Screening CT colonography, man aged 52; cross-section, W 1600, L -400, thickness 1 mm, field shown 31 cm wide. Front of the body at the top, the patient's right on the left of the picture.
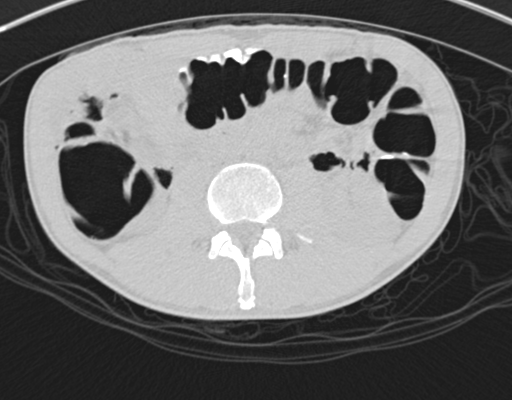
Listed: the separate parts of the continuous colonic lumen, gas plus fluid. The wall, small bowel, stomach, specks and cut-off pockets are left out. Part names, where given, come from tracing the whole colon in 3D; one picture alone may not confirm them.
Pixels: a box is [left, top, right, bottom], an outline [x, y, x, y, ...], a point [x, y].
Patient prone: fluid settles along the front wall.
Level: about 6 cm above the top of the iliac crests. Colon lumen: 10 pieces.
1. Ascending colon, on the patient's right: [60, 143, 151, 238]; 3.7 cm wide; gas only.
2. Ascending colon, on the patient's right: [67, 123, 92, 137]; 0.8 cm wide; gas-filled, no fluid.
3. Transverse colon near the hepatic flexure, near the midline: [186, 48, 271, 128]; 3.0 cm wide; about 10% fluid, tagged bright, near 580 HU, fluid at [197, 48, 255, 64].
4. Transverse colon, near the midline: [274, 59, 284, 89]; 0.6 cm wide; gas-filled, no fluid.
5. Transverse colon, on the patient's left: [289, 60, 303, 87]; 0.9 cm wide; gas only.
6. Transverse colon, on the patient's left: [308, 61, 323, 98]; 0.8 cm wide; gas only.
7. Transverse colon, on the patient's left: outline [354, 58, 363, 60, 368, 73, 373, 70, 374, 60, 384, 60, 395, 69, 396, 76, 375, 105, 374, 100, 366, 102, 368, 113, 364, 118, 353, 123, 342, 123, 332, 114, 338, 97, 330, 94, 325, 99, 322, 90, 331, 75, 332, 65]; 2.4 cm wide; gas only.
8. Transverse colon, on the patient's left: [374, 113, 434, 155]; 2.3 cm wide; no fluid.
9. Descending colon, on the patient's left: outline [395, 159, 405, 161, 423, 186, 420, 209, 411, 218, 403, 218, 396, 212, 391, 199, 397, 198, 399, 195, 388, 190, 375, 172, 379, 160]; 1.8 cm wide; no fluid.
10. Transverse colon, on the patient's left: [389, 88, 420, 108]; 1.2 cm wide; gas only.